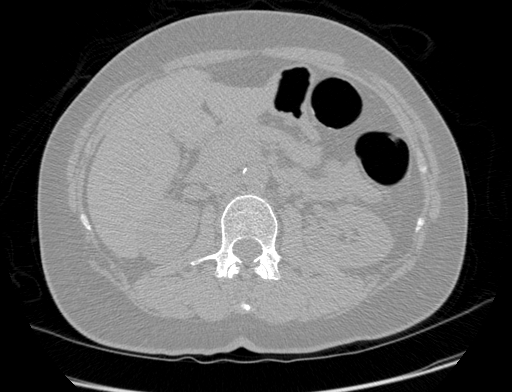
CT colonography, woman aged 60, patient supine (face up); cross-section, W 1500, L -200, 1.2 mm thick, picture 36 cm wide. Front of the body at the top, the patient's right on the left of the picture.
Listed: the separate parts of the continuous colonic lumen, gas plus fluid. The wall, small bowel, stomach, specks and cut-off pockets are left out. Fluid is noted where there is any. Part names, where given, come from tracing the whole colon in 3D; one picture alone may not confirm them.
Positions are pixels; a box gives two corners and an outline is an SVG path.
The slice lies about 9 cm above the iliac crests. 2 separate pieces of colon lumen.
1. Transverse colon, on the patient's left: x1=312 y1=78 x2=361 y2=127; 3.2 cm wide.
2. Descending colon near the splenic flexure, on the patient's left: x1=356 y1=132 x2=407 y2=184; 2.9 cm wide.